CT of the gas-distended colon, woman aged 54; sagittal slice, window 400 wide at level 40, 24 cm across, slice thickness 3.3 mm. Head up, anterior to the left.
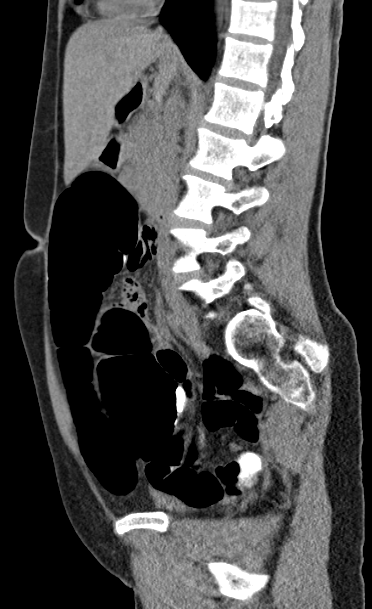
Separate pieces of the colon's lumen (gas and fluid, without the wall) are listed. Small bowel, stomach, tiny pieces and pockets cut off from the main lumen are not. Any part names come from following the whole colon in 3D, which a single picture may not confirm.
Pixels: a box is [left, top, right, bottom], an outline [x, y, x, y, ...], a point [x, y].
Patient supine (face up): fluid settles along the back wall.
The plane lies 2 cm right of the midline. The open lumen of the colon shows in 4 places.
| Part | Place | Width | Content |
| --- | --- | --- | --- |
| transverse colon running into the hepatic flexure | [49, 174, 136, 344] | 4.7 cm | filled with gas |
| transverse colon | outline [77, 348, 85, 349, 90, 363, 87, 387, 92, 394, 93, 409, 132, 463, 134, 480, 127, 490, 108, 488, 83, 454, 72, 389, 60, 356, 62, 349] | 2.5 cm | filled with gas |
| cecum | [95, 310, 149, 353] | 2.7 cm | gas-filled, no fluid |
| cecum | outline [147, 354, 182, 390, 184, 398, 166, 437, 155, 445, 149, 457, 143, 457, 132, 449, 113, 417, 98, 366, 116, 357] | 4.5 cm | about 5% fluid, contrast-tagged, about 900 HU, up to 7 mm deep, fluid at [174, 388, 184, 416] |